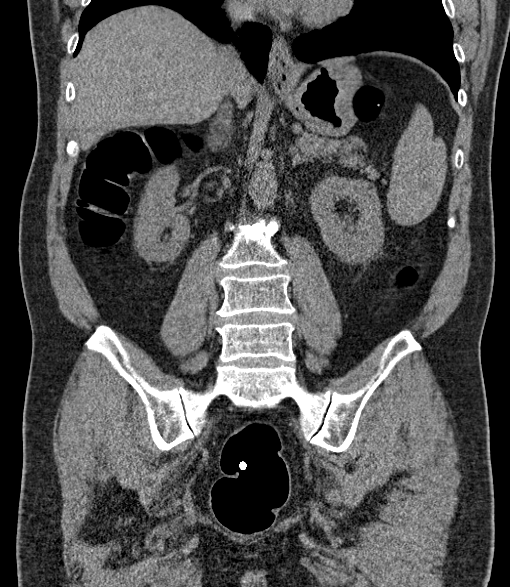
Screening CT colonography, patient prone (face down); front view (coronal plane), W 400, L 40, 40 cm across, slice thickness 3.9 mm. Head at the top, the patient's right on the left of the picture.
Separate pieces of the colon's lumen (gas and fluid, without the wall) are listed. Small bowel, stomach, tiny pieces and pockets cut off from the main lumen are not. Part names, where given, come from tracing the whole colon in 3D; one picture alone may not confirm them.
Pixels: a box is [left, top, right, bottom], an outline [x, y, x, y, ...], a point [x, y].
The open lumen of the colon shows in 6 places.
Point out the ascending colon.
On the patient's right, outline [80, 208, 100, 216, 117, 219, 119, 221, 118, 224, 122, 226, 120, 233, 108, 244, 93, 245, 88, 243, 81, 231, 81, 224, 91, 220, 83, 217, 79, 213, 78, 209], 2.3 cm wide, filled with gas; on the patient's right, outline [123, 133, 134, 135, 145, 146, 149, 157, 148, 166, 140, 169, 133, 163, 129, 169, 124, 169, 126, 183, 95, 174, 126, 195, 127, 201, 121, 212, 84, 198, 80, 191, 83, 175, 90, 170, 90, 157, 103, 142], 2.7 cm wide, gas only; on the patient's right, outline [152, 129, 160, 129, 173, 136, 174, 139, 171, 140, 173, 142, 169, 141, 166, 145, 166, 154, 163, 153, 161, 155, 156, 153, 148, 140, 146, 132], 1.5 cm wide, no fluid.
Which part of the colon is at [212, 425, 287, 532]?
Rectum, 4.1 cm wide, gas, with bright residue at its wall.
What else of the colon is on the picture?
Descending colon running into the splenic flexure, on the patient's left, [356, 89, 379, 117], 1.4 cm wide, no fluid.
Descending colon, on the patient's left, [402, 270, 412, 281], 0.7 cm wide, gas only.